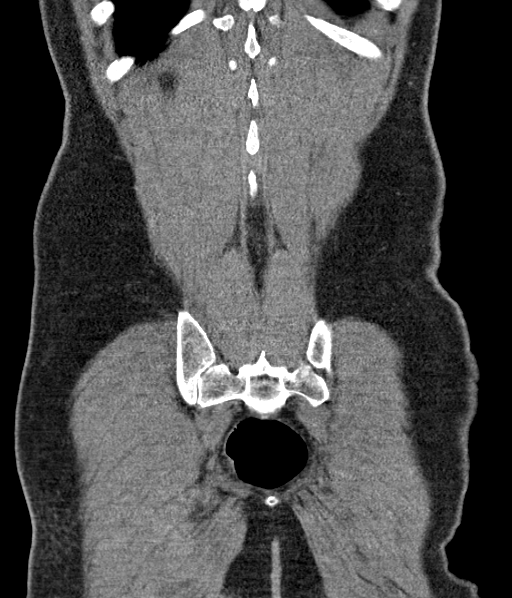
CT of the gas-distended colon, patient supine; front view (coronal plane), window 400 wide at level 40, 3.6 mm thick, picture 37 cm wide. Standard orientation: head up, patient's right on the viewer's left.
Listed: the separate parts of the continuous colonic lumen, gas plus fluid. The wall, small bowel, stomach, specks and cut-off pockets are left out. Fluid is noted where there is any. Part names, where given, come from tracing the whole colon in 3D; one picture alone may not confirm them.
In pixels: boxes by their left, top, right and bottom edges, outlines as x,y pairs in turn, points as (x, y).
The open lumen of the colon shows in one place.
| Part | Side | Place | Width |
| --- | --- | --- | --- |
| rectum | near the midline | (l=227, t=420, r=304, b=487) | 4.4 cm |